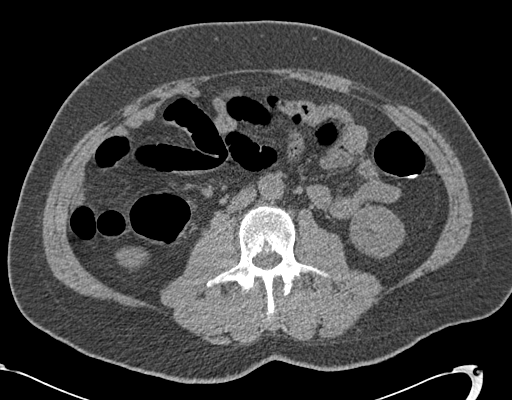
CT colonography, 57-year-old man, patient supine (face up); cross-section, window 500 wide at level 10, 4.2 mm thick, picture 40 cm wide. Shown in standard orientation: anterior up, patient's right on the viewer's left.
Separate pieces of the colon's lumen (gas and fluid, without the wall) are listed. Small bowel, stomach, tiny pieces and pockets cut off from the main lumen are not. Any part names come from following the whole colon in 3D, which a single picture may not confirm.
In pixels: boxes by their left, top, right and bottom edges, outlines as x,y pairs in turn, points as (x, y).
The slice lies about 6 cm above the top of the iliac crests. 2 separate pieces of colon lumen.
1. Colonic loop, on the patient's right: (l=131, t=195, r=188, b=239); 3.3 cm wide; no fluid.
2. Colonic loop, on the patient's left: (l=375, t=132, r=423, b=174); 3.0 cm wide; no fluid.
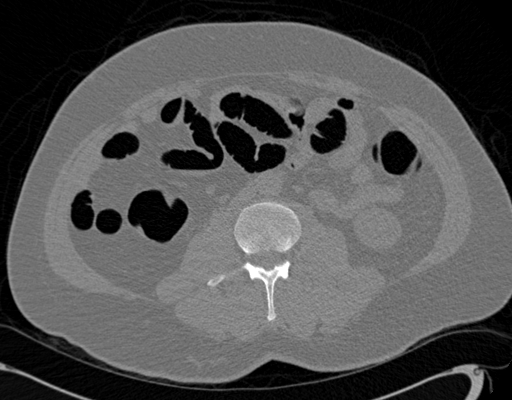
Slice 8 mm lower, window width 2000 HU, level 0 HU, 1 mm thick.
2 separate pieces of colon lumen.
1. Colonic loop, on the patient's right: (l=128, t=191, r=187, b=241); 2.7 cm wide; no fluid.
2. Colonic loop, on the patient's left: (l=381, t=132, r=416, b=173); 2.5 cm wide; filled with gas.
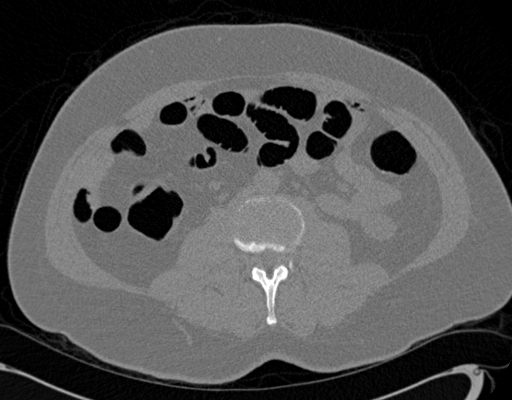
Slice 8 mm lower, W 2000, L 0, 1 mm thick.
2 separate pieces of colon lumen.
1. Colonic loop, on the patient's right: outline (159,187,166,193,169,194,172,191,175,193,182,205,179,213,171,217,171,225,167,231,162,237,156,239,130,224,128,216,130,208,134,204,140,203); 2.9 cm wide; no fluid.
2. Colonic loop, on the patient's left: (l=371, t=131, r=415, b=173); 2.9 cm wide; gas only.